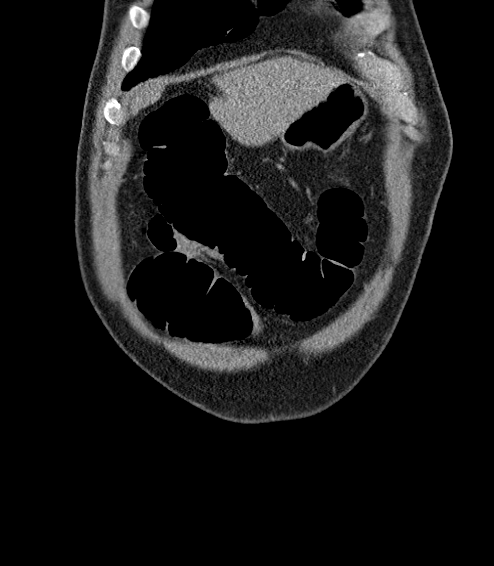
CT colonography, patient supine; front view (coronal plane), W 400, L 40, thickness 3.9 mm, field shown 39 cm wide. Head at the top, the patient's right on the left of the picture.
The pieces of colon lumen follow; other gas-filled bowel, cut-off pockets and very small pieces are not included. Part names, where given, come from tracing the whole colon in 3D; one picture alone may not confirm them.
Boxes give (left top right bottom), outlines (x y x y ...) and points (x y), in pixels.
4 separate pieces of colon lumen.
1. Upper cecum or lowest ascending colon, on the patient's right: outline (144 262 147 262 146 267 137 286 135 294 132 296 129 289 130 278 136 268); 0.8 cm wide; gas only.
2. Cecum, on the patient's right: outline (167 253 184 256 184 265 193 260 211 270 195 313 221 278 239 296 242 311 248 312 248 332 217 341 192 338 187 331 173 333 167 315 161 324 145 312 138 300 155 261); 4.2 cm wide; filled with gas.
3. Transverse colon near the hepatic flexure, across the midline: outline (183 96 205 106 199 124 211 122 221 132 225 168 220 174 234 177 261 201 288 232 289 242 302 250 299 260 314 255 324 281 324 260 351 274 348 286 323 310 294 318 278 311 276 303 260 303 247 284 250 274 229 264 217 244 197 240 169 221 160 210 164 203 157 204 146 189 145 166 157 162 148 156 168 144 144 146 142 124); 5.3 cm wide; gas-filled, no fluid.
4. Transverse colon, on the patient's left: (318 189 365 265); 2.8 cm wide; gas-filled, no fluid.